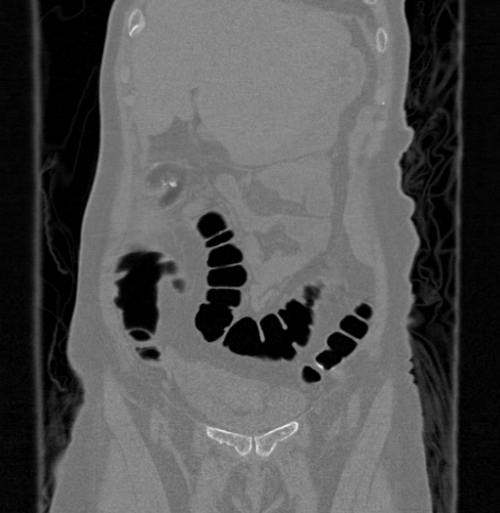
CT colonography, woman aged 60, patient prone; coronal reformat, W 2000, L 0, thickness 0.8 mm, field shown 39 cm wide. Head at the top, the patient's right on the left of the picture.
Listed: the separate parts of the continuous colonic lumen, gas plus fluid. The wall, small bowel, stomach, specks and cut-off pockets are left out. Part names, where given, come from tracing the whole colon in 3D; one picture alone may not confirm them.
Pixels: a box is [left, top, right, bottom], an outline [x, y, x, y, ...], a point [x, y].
The open lumen of the colon shows in 12 places.
1. Cecum, on the patient's right: [117, 253, 162, 331]; 2.8 cm wide; no fluid.
2. Cecum, on the patient's right: [131, 330, 148, 339]; 0.7 cm wide; gas-filled, no fluid.
3. Transverse colon, on the patient's right: outline [211, 289, 238, 291, 239, 300, 237, 305, 230, 304, 227, 306, 232, 317, 230, 323, 222, 329, 222, 334, 208, 341, 197, 328, 195, 320, 200, 306, 211, 302, 207, 299, 208, 291]; 2.4 cm wide; no fluid.
4. Transverse colon, on the patient's right: [198, 213, 224, 237]; 1.6 cm wide; filled with gas.
5. Transverse colon, near the midline: [206, 231, 232, 246]; 0.7 cm wide; no fluid.
6. Transverse colon, near the midline: [208, 245, 241, 266]; 1.4 cm wide; gas only.
7. Transverse colon, near the midline: [208, 265, 245, 286]; 1.6 cm wide; gas-filled, no fluid.
8. Transverse colon, near the midline: outline [293, 300, 309, 308, 311, 322, 307, 325, 305, 343, 300, 344, 295, 340, 291, 342, 295, 352, 290, 358, 242, 354, 231, 350, 227, 344, 224, 345, 230, 329, 244, 317, 253, 320, 262, 343, 265, 335, 260, 322, 265, 316, 275, 315, 281, 328, 286, 330, 288, 326, 279, 311, 285, 310, 286, 305]; 2.5 cm wide; filled with gas.
9. Sigmoid colon, on the patient's left: [304, 367, 319, 381]; 0.9 cm wide; gas-filled, no fluid.
10. Sigmoid colon, on the patient's left: outline [334, 333, 339, 333, 351, 339, 355, 342, 355, 345, 347, 354, 342, 355, 340, 359, 328, 369, 325, 368, 324, 365, 317, 360, 316, 357, 326, 350, 332, 350, 332, 348, 328, 344, 328, 339]; 1.6 cm wide; gas-filled; some tagged residue lies along the wall.
11. Sigmoid colon, on the patient's left: outline [348, 315, 354, 316, 366, 325, 366, 331, 360, 338, 352, 335, 341, 328, 340, 324, 342, 320]; 1.4 cm wide; gas-filled, no fluid.
12. Sigmoid-descending junction, on the patient's left: [356, 304, 370, 317]; 0.9 cm wide; filled with gas.